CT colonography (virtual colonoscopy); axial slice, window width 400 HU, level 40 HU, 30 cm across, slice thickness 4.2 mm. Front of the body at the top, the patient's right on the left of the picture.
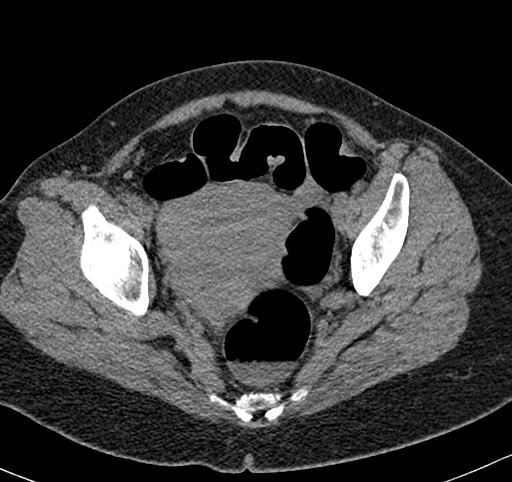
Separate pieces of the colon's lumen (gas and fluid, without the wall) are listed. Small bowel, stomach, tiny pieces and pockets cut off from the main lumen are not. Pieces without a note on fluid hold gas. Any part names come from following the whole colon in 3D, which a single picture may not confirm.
Pixels: a box is [left, top, right, bottom], an outline [x, y, x, y, ...], a point [x, y].
Patient supine (face up): fluid settles along the posterior wall.
Level: about 11 cm below the iliac crests. The open lumen of the colon shows in 4 places.
Sigmoid colon, near the midline, at outline [219, 117, 230, 117, 238, 126, 233, 147, 227, 155, 233, 164, 240, 163, 254, 130, 279, 127, 291, 131, 300, 145, 302, 158, 302, 175, 298, 182, 291, 186, 278, 182, 276, 173, 288, 157, 272, 152, 265, 155, 262, 172, 246, 178, 214, 178, 211, 157, 197, 152, 194, 144, 201, 124]: 2.2 cm wide. Rectum, near the midline, at [226, 295, 308, 387]: 3.5 cm wide, about 30% fluid, untagged (20 HU), up to 19 mm deep, fluid at [232, 356, 295, 387]. Sigmoid colon, on the patient's left, at [285, 210, 332, 290]: 2.4 cm wide, a trace of fluid. Sigmoid colon, on the patient's left, at outline [317, 126, 329, 127, 337, 133, 339, 144, 336, 154, 340, 158, 345, 157, 360, 162, 361, 171, 347, 186, 327, 189, 313, 175, 306, 137, 309, 130]: 2.0 cm wide.